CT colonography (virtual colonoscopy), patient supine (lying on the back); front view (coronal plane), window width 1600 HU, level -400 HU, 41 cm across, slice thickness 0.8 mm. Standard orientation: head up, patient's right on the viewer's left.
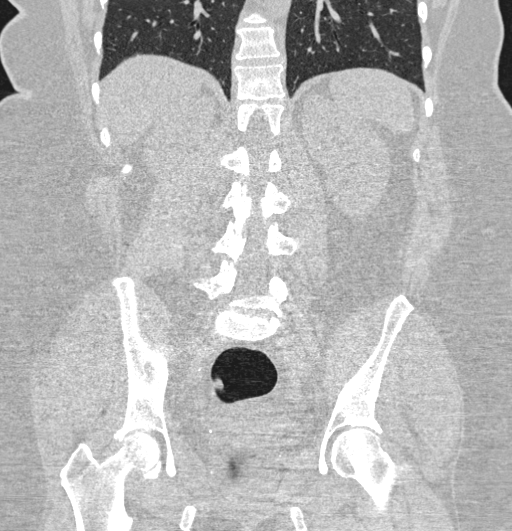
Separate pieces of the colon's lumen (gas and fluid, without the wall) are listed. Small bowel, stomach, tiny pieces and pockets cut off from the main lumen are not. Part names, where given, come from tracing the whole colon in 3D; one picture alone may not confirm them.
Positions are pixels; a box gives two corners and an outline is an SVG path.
The open lumen of the colon shows in one place.
Loop of colon, near the midline, at x1=212 y1=348 x2=276 y2=402: 3.8 cm wide, gas only.